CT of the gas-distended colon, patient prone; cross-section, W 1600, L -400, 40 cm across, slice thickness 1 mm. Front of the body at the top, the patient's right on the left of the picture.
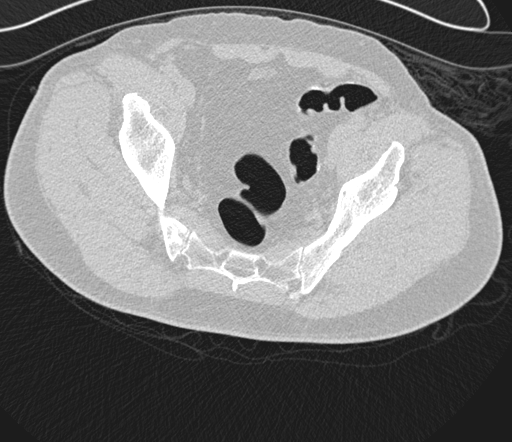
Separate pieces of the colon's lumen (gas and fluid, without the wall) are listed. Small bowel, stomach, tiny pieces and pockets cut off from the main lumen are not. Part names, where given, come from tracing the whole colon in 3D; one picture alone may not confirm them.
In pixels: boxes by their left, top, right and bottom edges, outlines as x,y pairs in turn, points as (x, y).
Level: about 9 cm below the iliac crests. The open lumen of the colon shows in 4 places.
| Part | Side | Place | Width | Content |
| --- | --- | --- | --- | --- |
| upper rectum or lowest sigmoid colon | near the midline | outline (224,199,234,200,250,210,258,224,264,230,263,237,258,243,254,245,244,243,234,238,228,232,219,212,219,204) | 2.4 cm | filled with gas |
| sigmoid colon near the rectum | near the midline | outline (246,155,261,158,274,170,283,184,284,197,279,207,269,213,257,209,241,194,250,186,237,176,235,166) | 2.8 cm | filled with gas |
| sigmoid colon | on the patient's left | (l=290, t=139, r=316, b=181) | 1.6 cm | gas-filled, no fluid |
| sigmoid colon | on the patient's left | outline (343,85,365,87,376,98,353,110,346,107,345,97,343,95,338,98,339,106,337,109,330,108,325,101,321,106,322,109,318,111,311,107,303,110,300,105,303,95,310,91,320,91,326,95) | 1.7 cm | gas-filled; some tagged residue lies along the wall |